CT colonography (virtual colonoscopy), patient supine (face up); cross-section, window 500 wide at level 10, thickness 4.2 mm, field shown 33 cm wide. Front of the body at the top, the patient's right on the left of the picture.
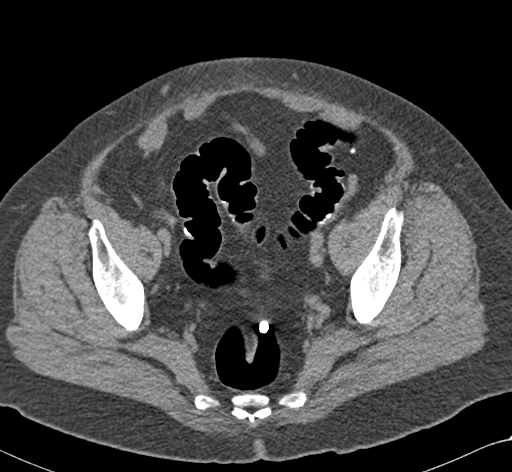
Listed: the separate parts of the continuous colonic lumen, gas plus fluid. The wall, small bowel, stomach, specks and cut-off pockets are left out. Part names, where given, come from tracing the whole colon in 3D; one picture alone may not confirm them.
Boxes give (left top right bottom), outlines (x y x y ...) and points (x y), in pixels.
Height: about 10 cm below the iliac crests. The open lumen of the colon shows in 4 places.
| Part | Side | Place | Width | Content |
| --- | --- | --- | --- | --- |
| sigmoid colon | on the patient's right | outline (217 139 233 141 247 155 249 174 237 185 250 183 255 192 251 197 253 206 235 212 230 209 230 201 219 193 219 184 228 173 226 165 214 179 200 179 207 192 205 197 213 203 219 219 215 228 220 237 214 253 200 261 220 277 197 279 188 272 181 252 185 241 193 242 196 238 185 224 194 217 181 214 174 183 182 163 189 156 200 158 203 145) | 1.8 cm | gas-filled; some tagged residue lies along the wall |
| upper rectum or lowest sigmoid colon | near the midline | outline (270 328 270 336 277 351 273 376 256 386 248 387 238 387 224 382 219 374 216 355 220 343 229 333 237 336 243 360 253 367 262 341 261 337 268 335) | 1.9 cm | gas, with bright residue at its wall |
| sigmoid colon | on the patient's left | outline (307 123 321 123 333 129 333 141 328 138 317 144 314 149 319 154 330 157 328 162 319 168 321 170 333 168 342 172 341 175 334 174 331 177 340 186 340 194 331 204 332 209 319 219 313 218 300 204 304 197 315 199 324 189 320 184 315 184 316 178 308 177 301 170 292 150 292 143 298 139 298 131 304 132) | 1.5 cm | gas-filled; some tagged residue lies along the wall |
| sigmoid colon | on the patient's left | (293 214 312 229) | 0.7 cm | gas only |